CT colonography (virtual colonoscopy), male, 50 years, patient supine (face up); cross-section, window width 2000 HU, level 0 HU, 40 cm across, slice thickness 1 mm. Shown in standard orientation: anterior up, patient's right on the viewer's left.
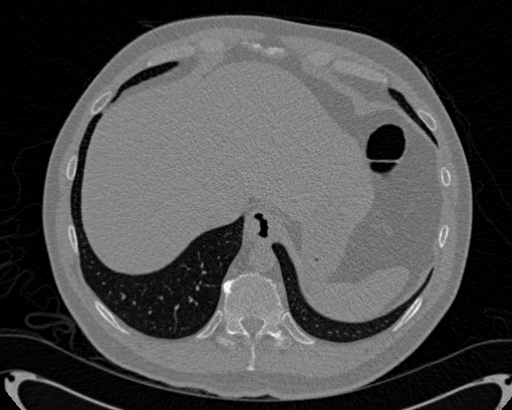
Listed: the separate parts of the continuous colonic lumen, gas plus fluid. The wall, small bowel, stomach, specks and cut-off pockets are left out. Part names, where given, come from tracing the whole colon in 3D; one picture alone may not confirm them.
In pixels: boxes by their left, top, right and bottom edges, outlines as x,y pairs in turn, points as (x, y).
Level: about 22 cm above the iliac crests. 2 separate pieces of colon lumen.
1. Splenic flexure, on the patient's left: (l=367, t=125, r=404, b=159); 2.5 cm wide; gas only.
2. Splenic flexure, on the patient's left: (l=371, t=162, r=394, b=171); 0.7 cm wide; filled with gas.